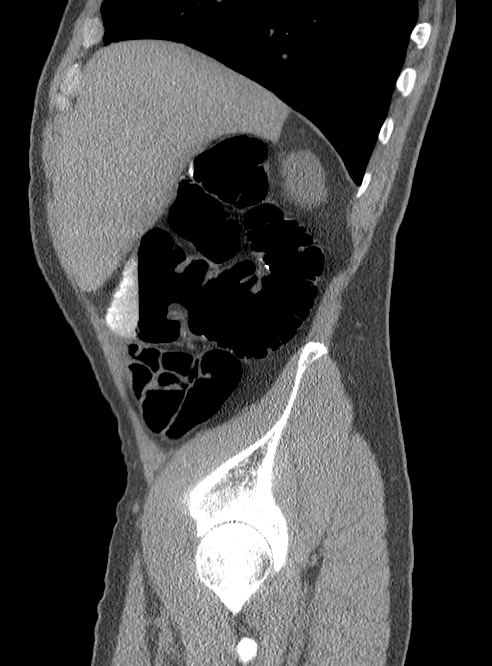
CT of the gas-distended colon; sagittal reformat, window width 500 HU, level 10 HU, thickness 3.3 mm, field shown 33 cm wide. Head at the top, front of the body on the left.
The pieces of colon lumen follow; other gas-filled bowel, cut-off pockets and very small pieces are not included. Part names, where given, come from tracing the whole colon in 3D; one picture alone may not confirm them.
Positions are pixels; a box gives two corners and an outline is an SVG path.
Patient prone (face down): fluid settles along the front wall.
The plane lies 9 cm right of the midline. Colon lumen: 4 pieces.
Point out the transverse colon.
Outline M184 182L191 187H198L204 195L219 202L226 214L222 221L225 223L232 220L235 225L237 250L220 262L208 257L193 240L173 225L172 212L179 197L180 183Z, 3.1 cm wide, gas-filled, no fluid.
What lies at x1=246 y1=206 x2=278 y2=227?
Ascending colon near the right colic (hepatic) flexure, 1.1 cm wide, gas-filled, no fluid.
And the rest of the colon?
Stretch from the ascending colon to the cecum, outline M280 222L309 237L295 250L316 248L322 264L314 278L303 277L308 288H316L306 296L312 301L304 307L306 315L293 312L299 322L293 333L284 341L277 334L276 347L267 345L263 355H241L196 333L191 308L182 300L164 307L165 321L177 324L170 340H146L140 328L113 330L105 323L123 270L133 263L140 275L142 241L149 232H165L170 250L183 253L172 267L175 275L204 261L203 272L193 277L199 293L247 261L253 270L237 282L253 278L248 292L254 296L273 269L266 263L268 249L252 247L248 232Z, 4.0 cm wide, fluid fills about 10%, near 160 HU, up to 25 mm deep, fluid at x1=105 y1=263 x2=141 y2=330.
Right colic (hepatic) flexure, x1=196 y1=136 x2=265 y2=205, 3.2 cm wide, gas only.